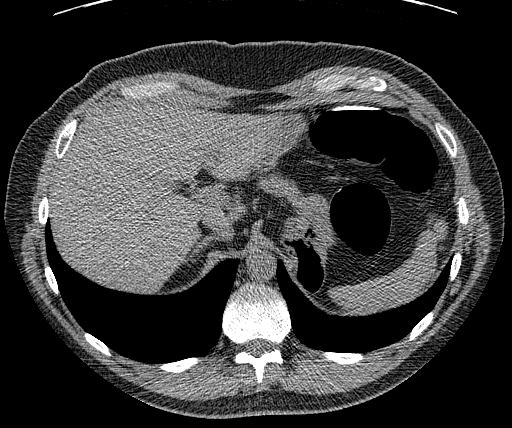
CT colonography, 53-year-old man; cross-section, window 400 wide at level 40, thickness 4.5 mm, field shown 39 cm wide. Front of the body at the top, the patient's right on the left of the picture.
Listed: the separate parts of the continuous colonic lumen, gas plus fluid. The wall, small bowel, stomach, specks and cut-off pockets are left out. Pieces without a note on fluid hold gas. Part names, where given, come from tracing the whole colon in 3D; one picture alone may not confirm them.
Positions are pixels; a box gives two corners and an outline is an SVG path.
The fluid lies against the front wall of the bowel, so the patient is prone (face down).
The slice lies about 18 cm above the iliac crests. The open lumen of the colon shows in 2 places.
Colonic loop, on the patient's left, at outline M341 107L376 108L390 117L406 120L420 131L429 144L433 161L431 174L423 185L411 187L388 175L382 166L389 158L387 154L374 162L353 155H335L321 148L314 140L316 122L323 114Z: 4.0 cm wide, a little fluid, contrast-tagged, about 770 HU, up to 4 mm deep, fluid at x1=337 y1=107 x2=376 y2=111. Colonic loop, on the patient's left, at x1=331 y1=185 x2=389 y2=251: 4.2 cm wide.
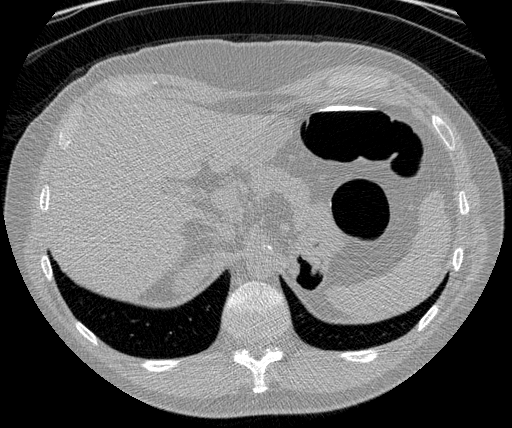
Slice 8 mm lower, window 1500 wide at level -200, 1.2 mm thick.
2 separate pieces of colon lumen.
Colonic loop, on the patient's left, at outline M331 106L374 108L375 112L388 116L391 123L395 120L409 126L422 150L415 172L405 176L394 171L391 162L399 154L397 151L382 159L358 155L349 161L314 153L304 143L302 125L304 122L306 130L312 114Z: 4.2 cm wide, 5% of it is fluid, contrast-tagged, about 880 HU, up to 5 mm deep, fluid at x1=317 y1=106 x2=374 y2=112. Colonic loop, on the patient's left, at x1=332 y1=179 x2=389 y2=238: 4.2 cm wide.
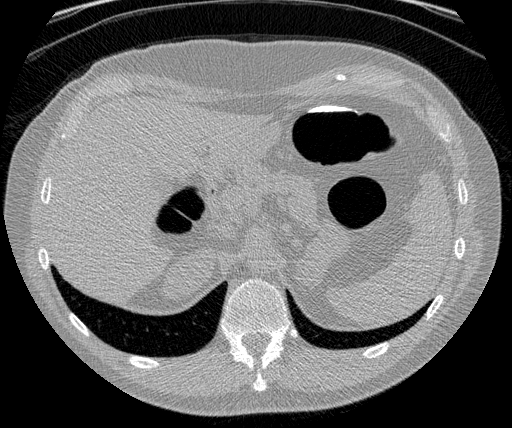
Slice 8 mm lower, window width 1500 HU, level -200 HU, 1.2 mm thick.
3 separate pieces of colon lumen.
Colonic loop, on the patient's right, at outline M190 188L193 189L203 205L202 211L198 213L200 215L199 217L193 219L174 206H171L173 210L191 223L190 228L182 232H170L165 229L164 231L157 223L159 221L157 220L159 215L162 213V208H165L163 206H169L170 204L168 202L174 195Z: 1.7 cm wide. Colonic loop, on the patient's left, at x1=293 y1=106 x2=391 y2=164: 4.4 cm wide, 5% of it is fluid, tagged bright, near 1300 HU, up to 6 mm deep, fluid at x1=308 y1=106 x2=350 y2=113. Colonic loop, on the patient's left, at x1=328 y1=177 x2=385 y2=228: 3.7 cm wide.